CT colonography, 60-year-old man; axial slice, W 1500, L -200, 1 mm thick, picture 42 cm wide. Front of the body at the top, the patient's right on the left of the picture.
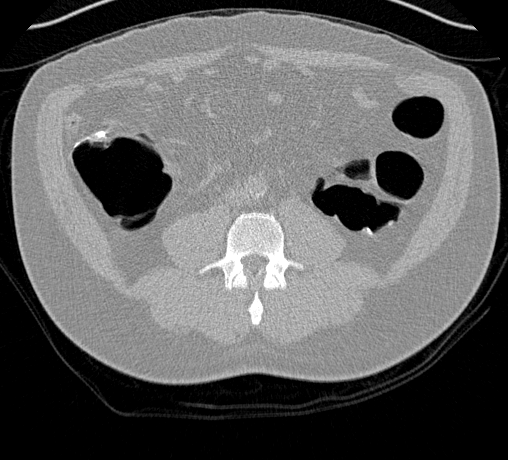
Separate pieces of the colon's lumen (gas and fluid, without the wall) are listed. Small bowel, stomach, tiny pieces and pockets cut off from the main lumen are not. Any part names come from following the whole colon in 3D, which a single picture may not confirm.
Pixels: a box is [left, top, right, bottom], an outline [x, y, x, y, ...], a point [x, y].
Position: prone, as the fluid layers on the front side.
Height: about 2 cm above the iliac crests. The open lumen of the colon shows in 6 places.
1. Ascending colon near the cecum, on the patient's right: [73, 134, 171, 215]; 5.8 cm wide; under 5% fluid, contrast-tagged, about 200 HU, fluid at [75, 134, 97, 147].
2. Ascending colon near the cecum, on the patient's right: [126, 211, 154, 228]; 0.6 cm wide; no fluid.
3. Descending colon, on the patient's left: outline [322, 181, 320, 191, 335, 185, 357, 188, 364, 194, 374, 197, 377, 205, 382, 202, 397, 207, 396, 219, 389, 219, 373, 230, 367, 225, 360, 229, 350, 229, 336, 213, 329, 215, 314, 203, 313, 194]; 3.0 cm wide; gas-filled; some tagged residue lies along the wall.
4. Sigmoid-descending junction, on the patient's left: [346, 161, 368, 177]; 0.6 cm wide; no fluid.
5. Sigmoid-descending junction, on the patient's left: [376, 151, 422, 198]; 3.4 cm wide; gas only.
6. Sigmoid colon, on the patient's left: [392, 97, 443, 137]; 3.3 cm wide; filled with gas.